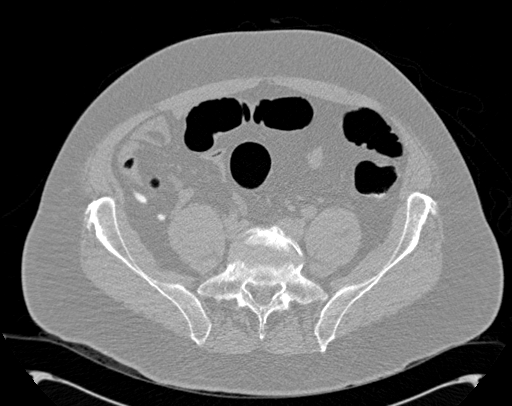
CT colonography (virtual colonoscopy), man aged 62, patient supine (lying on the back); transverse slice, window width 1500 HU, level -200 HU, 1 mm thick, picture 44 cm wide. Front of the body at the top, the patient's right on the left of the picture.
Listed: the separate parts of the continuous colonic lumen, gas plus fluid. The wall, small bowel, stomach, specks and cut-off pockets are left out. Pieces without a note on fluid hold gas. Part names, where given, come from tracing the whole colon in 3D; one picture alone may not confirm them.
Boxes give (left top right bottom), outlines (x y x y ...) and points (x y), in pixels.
The slice lies about 4 cm below the top of the iliac crests. 5 separate pieces of colon lumen.
1. Sigmoid colon, on the patient's right: outline (223 98 234 99 242 108 245 104 249 111 249 118 246 120 242 113 238 125 227 130 213 132 212 144 207 149 200 151 189 148 185 142 185 133 186 120 191 110 203 102); 2.8 cm wide.
2. Sigmoid colon, near the midline: (231 142 270 187); 3.4 cm wide.
3. Sigmoid colon, near the midline: (254 97 312 129); 2.7 cm wide.
4. Sigmoid-descending junction, on the patient's left: outline (362 108 374 111 390 128 389 132 397 137 396 141 401 146 399 155 390 156 375 148 367 147 366 142 361 142 358 145 346 137 343 127 346 114); 2.9 cm wide.
5. Sigmoid colon, on the patient's left: (355 161 396 193); 2.4 cm wide.
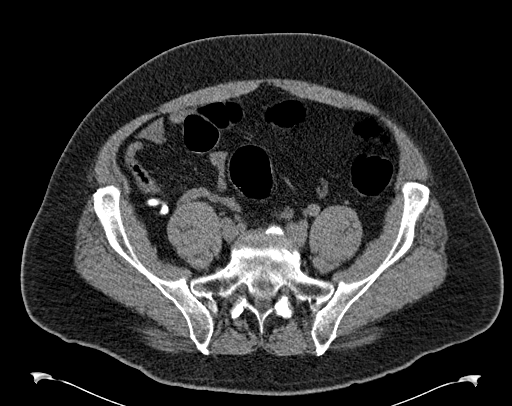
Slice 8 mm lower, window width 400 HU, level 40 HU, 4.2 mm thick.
6 separate pieces of colon lumen.
1. Sigmoid colon, on the patient's right: (185 117 217 150); 2.4 cm wide.
2. Sigmoid colon, on the patient's right: (206 104 227 125); 1.4 cm wide.
3. Sigmoid colon, near the midline: (228 105 240 119); 0.9 cm wide.
4. Sigmoid colon, near the midline: (231 147 270 196); 3.2 cm wide.
5. Sigmoid colon, near the midline: (273 103 300 124); 1.7 cm wide.
6. Sigmoid colon, on the patient's left: (353 158 391 193); 2.6 cm wide.
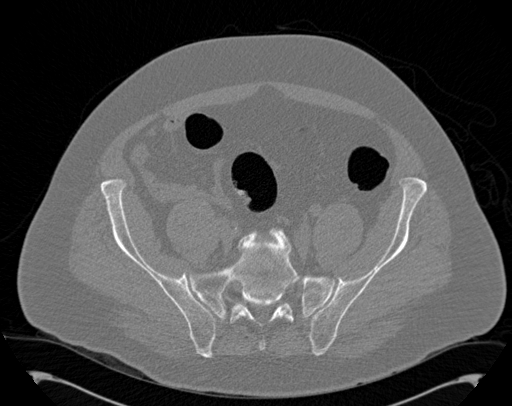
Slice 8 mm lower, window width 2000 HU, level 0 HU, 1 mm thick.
Colon lumen: 3 pieces.
1. Sigmoid colon, on the patient's right: (186 114 222 148); 2.6 cm wide.
2. Sigmoid colon, near the midline: (232 153 276 210); 3.0 cm wide.
3. Sigmoid colon, on the patient's left: (348 147 388 189); 3.1 cm wide.